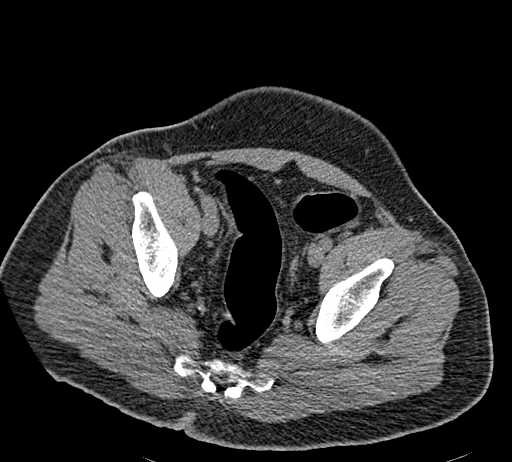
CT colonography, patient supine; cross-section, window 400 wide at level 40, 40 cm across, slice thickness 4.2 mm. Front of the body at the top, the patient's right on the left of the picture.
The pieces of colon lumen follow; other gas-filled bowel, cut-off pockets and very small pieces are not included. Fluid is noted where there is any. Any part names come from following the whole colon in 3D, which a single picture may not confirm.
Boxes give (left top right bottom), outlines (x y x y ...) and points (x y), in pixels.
The slice lies about 10 cm below the iliac crests. Colon lumen: 2 pieces.
1. Stretch from the rectum to the sigmoid colon, near the midline: (222 177 279 346); 3.7 cm wide.
2. Sigmoid colon, on the patient's left: (298 195 354 230); 2.6 cm wide.